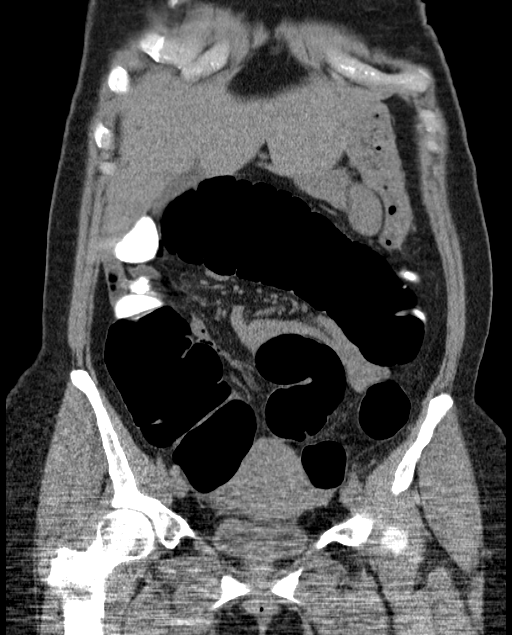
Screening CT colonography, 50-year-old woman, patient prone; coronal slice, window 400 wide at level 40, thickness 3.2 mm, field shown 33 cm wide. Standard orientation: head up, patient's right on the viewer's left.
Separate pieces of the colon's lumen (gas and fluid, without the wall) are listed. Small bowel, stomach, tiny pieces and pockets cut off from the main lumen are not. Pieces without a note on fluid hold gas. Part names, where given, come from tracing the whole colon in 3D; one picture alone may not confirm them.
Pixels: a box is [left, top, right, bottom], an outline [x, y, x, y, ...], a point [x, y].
The open lumen of the colon shows in 8 places.
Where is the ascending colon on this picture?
On the patient's right, outline [161, 308, 173, 312, 187, 328, 182, 338, 189, 343, 178, 358, 185, 360, 195, 345, 207, 346, 220, 365, 220, 376, 214, 384, 224, 383, 227, 387, 221, 401, 164, 444, 153, 442, 143, 429, 166, 424, 167, 418, 157, 416, 136, 423, 106, 360, 111, 327, 135, 326], 4.5 cm wide; on the patient's right, [116, 295, 159, 317], 1.2 cm wide, fluid-filled, almost no gas, tagged bright, near 680 HU; hepatic flexure running into the ascending colon, on the patient's right, [117, 218, 156, 260], 2.0 cm wide, fluid-filled, almost no gas, tagged (1330 HU).
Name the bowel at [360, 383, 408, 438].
Sigmoid-descending junction, 2.9 cm wide.
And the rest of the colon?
Transverse colon running into the hepatic flexure, across the midline, outline [220, 178, 232, 179, 233, 190, 239, 181, 247, 182, 250, 195, 253, 187, 260, 184, 286, 192, 290, 199, 302, 202, 311, 215, 324, 218, 350, 243, 381, 259, 394, 283, 412, 298, 394, 308, 390, 315, 414, 318, 421, 324, 421, 338, 413, 357, 391, 364, 373, 362, 326, 308, 312, 304, 293, 288, 246, 278, 238, 274, 237, 265, 232, 273, 219, 273, 205, 263, 205, 254, 200, 262, 185, 259, 179, 253, 177, 237, 174, 248, 170, 248, 164, 238, 164, 221, 171, 208, 187, 194, 195, 194, 203, 182], 5.7 cm wide, gas-filled; some tagged residue lies along the wall.
Cecum, on the patient's right, outline [231, 402, 250, 409, 254, 424, 251, 442, 226, 480, 210, 490, 198, 489, 174, 454, 188, 434], 3.7 cm wide.
Sigmoid colon, on the patient's left, [257, 335, 343, 439], 2.9 cm wide.
Sigmoid colon, on the patient's left, [303, 441, 344, 486], 2.4 cm wide.